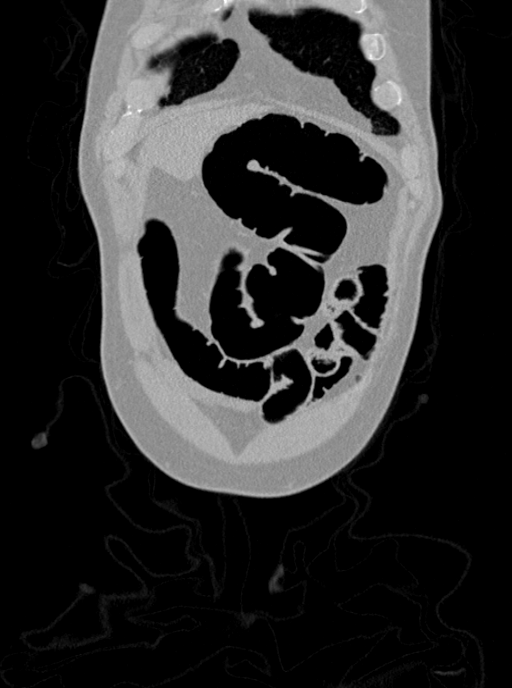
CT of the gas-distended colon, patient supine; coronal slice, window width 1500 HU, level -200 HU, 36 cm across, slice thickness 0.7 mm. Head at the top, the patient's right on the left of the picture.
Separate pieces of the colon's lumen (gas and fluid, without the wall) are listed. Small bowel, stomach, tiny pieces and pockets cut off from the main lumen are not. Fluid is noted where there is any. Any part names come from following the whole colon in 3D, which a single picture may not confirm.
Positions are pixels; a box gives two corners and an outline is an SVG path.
Colon lumen: 2 pieces.
Transverse colon, across the midline, at outline M269 114L293 117L301 128L310 123L324 136L337 133L348 137L357 146L358 160H374L385 174L379 199L354 203L305 189L268 165L262 167L255 158L247 161L248 170L272 176L278 185L289 187L291 198L298 193L314 196L340 213L345 233L329 254L285 241L292 226L270 237L257 234L256 226L250 228L242 223L241 217L227 215L204 183L203 162L218 139L249 120H260Z: 4.1 cm wide. Transverse colon, across the midline, at outline M279 247L321 272L323 287L318 306L311 315L289 316L303 328L287 344L255 358L232 357L212 333L210 312L223 260L230 253L240 257L234 267L239 272L234 289L241 297L236 307L244 309L250 318L249 326L255 329L265 321L254 309L247 278L255 265L275 276L277 270L269 264L268 255Z: 3.6 cm wide.